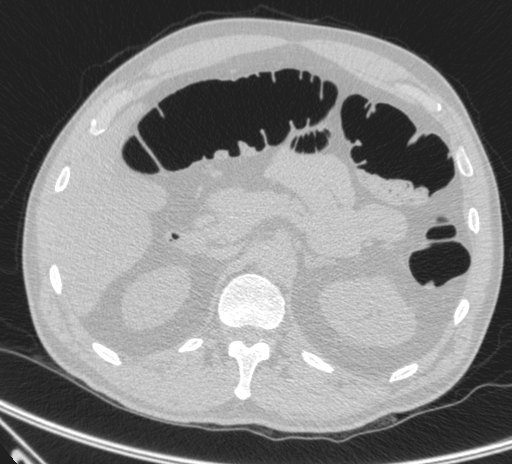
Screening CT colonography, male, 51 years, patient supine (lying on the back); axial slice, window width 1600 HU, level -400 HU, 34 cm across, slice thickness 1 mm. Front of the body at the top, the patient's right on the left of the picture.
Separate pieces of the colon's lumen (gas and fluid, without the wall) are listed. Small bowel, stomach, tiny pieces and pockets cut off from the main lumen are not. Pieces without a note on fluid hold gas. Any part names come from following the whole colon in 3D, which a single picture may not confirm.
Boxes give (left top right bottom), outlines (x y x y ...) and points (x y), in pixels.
The slice lies about 14 cm above the top of the iliac crests. The open lumen of the colon shows in 5 places.
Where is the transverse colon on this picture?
Transverse colon running into the hepatic flexure, across the midline, outline (285 69 298 71 300 80 303 72 307 72 311 83 317 77 320 101 325 82 334 86 336 95 316 122 310 124 308 116 298 128 289 119 288 131 276 144 270 144 265 130 260 128 261 149 238 139 236 155 218 148 211 157 203 154 187 166 169 169 140 133 140 122 153 109 165 117 159 103 190 85 212 80 235 82 252 75 259 77 260 73 269 73 275 83 275 73), 4.7 cm wide; on the patient's left, outline (354 95 366 100 364 109 369 105 366 119 378 104 389 105 405 115 415 129 407 147 422 136 438 137 447 149 446 159 451 159 453 166 446 184 429 193 423 184 415 186 409 179 387 178 360 167 367 160 355 161 351 151 362 142 346 136 341 113 344 102), 3.2 cm wide.
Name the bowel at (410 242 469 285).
Descending colon, 2.4 cm wide.
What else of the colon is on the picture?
Hepatic flexure, on the patient's right, outline (133 137 137 140 140 146 155 164 157 168 156 171 141 171 130 166 126 161 123 152 126 144), 1.4 cm wide.
Descending colon, on the patient's left, (427 226 454 238), 0.8 cm wide.